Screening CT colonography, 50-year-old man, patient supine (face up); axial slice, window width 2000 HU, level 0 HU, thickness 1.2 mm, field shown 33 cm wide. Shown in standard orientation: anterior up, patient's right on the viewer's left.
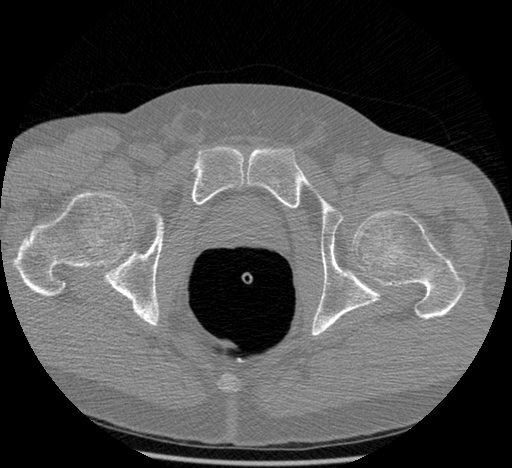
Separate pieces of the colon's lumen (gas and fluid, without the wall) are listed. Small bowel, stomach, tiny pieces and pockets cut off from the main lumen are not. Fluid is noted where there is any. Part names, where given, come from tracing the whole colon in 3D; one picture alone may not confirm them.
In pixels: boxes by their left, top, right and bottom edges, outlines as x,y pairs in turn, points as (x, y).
The slice lies about 16 cm below the iliac crests. One piece of colon lumen.
1. Rectum, near the midline: (l=189, t=248, r=294, b=356); 6.0 cm wide.